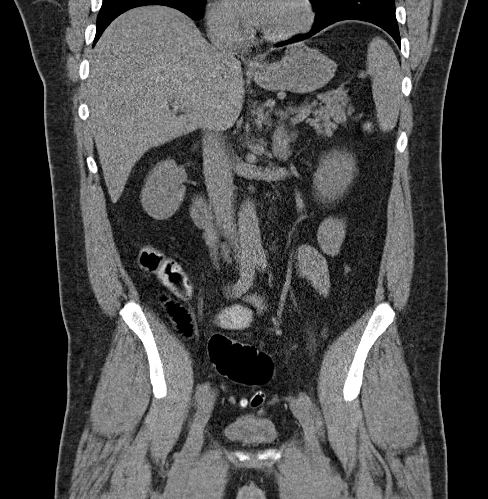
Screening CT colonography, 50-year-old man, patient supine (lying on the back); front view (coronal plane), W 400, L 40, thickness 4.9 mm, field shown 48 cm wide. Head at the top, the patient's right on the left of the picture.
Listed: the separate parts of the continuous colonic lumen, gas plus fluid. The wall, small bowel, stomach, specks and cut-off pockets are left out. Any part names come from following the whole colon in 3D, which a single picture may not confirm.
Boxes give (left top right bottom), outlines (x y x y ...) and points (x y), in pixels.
Colon lumen: one piece.
Sigmoid colon near the rectum, near the midline, at outline (214 336 229 341 232 347 236 344 243 348 253 347 257 359 260 356 265 356 269 361 270 368 267 376 260 382 245 382 229 377 228 373 221 373 217 362 211 357 210 342): 3.1 cm wide, gas-filled, no fluid.